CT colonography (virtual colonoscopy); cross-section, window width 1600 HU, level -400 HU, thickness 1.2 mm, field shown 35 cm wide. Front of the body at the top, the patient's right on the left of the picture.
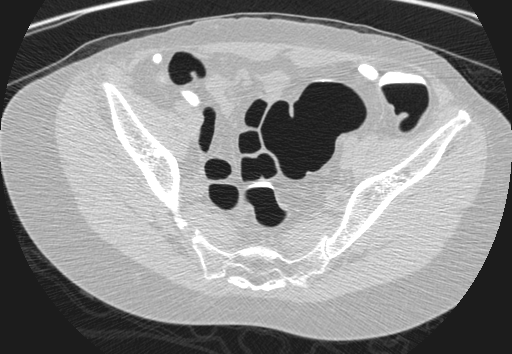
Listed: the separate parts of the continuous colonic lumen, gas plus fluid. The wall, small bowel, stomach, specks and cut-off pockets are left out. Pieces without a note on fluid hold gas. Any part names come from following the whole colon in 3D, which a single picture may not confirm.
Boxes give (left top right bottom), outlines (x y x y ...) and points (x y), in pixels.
Position: prone (lying on the front), as the fluid layers on the anterior side.
Level: about 8 cm below the top of the iliac crests. The open lumen of the colon shows in 3 places.
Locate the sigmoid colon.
Near the midline, outline (256 183 267 183 270 185 275 203 283 211 283 218 274 225 261 223 256 217 255 206 247 198 247 191), 1.6 cm wide, about 10% fluid, tagged bright, near 810 HU, up to 4 mm deep, fluid at (252 183 270 188); sigmoid colon near the descending colon, on the patient's left, outline (389 72 419 76 426 83 426 106 418 115 415 124 406 130 402 129 401 123 410 115 409 113 407 111 396 113 395 106 388 101 383 86 379 83 379 78), 2.5 cm wide, fluid fills about 25%, tagged bright, near 1020 HU, up to 10 mm deep, fluid at (379 72 426 86).
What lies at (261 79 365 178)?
Transverse colon, 3.8 cm wide.